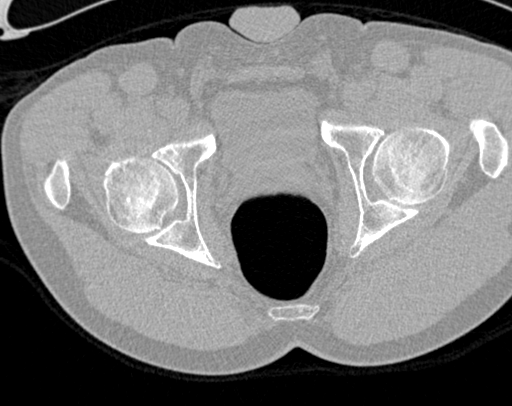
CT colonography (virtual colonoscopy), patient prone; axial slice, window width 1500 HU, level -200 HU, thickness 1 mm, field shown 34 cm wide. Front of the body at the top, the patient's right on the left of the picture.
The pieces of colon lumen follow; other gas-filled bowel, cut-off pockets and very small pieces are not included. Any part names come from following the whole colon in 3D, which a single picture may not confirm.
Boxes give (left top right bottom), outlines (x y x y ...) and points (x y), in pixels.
Height: about 15 cm below the top of the iliac crests. Colon lumen: one piece.
1. Rectum, near the midline: (231 195 326 299); 5.9 cm wide; filled with gas.